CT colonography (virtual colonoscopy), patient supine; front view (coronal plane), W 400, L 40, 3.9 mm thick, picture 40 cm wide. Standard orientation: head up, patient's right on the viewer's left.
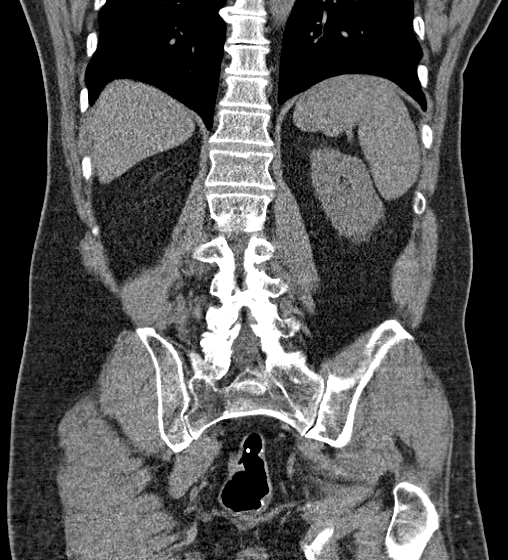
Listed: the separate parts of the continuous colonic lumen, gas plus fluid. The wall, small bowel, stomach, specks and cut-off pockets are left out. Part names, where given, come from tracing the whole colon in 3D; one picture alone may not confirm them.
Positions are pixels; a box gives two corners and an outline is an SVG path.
One piece of colon lumen.
1. Rectum, near the midline: outline M253 436H257L260 442L256 456L262 464L267 491L258 498L259 506L253 505L237 511L223 502V492L228 483L233 481L237 475L247 472L243 460L245 459V451L249 455L251 449L248 446L245 448V443L249 437Z; 2.5 cm wide; gas, with bright residue at its wall.